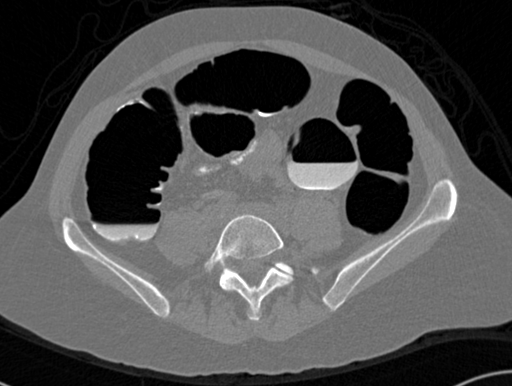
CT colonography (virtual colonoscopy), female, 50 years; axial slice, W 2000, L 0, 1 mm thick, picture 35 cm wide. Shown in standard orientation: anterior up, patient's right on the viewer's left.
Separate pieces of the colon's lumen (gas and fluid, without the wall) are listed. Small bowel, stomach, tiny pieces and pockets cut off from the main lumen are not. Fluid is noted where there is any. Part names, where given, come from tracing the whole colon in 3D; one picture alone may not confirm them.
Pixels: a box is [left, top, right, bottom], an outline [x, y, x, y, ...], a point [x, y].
The fluid lies against the back wall of the bowel, so the patient is supine (lying on the back).
Height: about 2 cm below the iliac crests. 6 separate pieces of colon lumen.
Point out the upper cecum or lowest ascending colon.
On the patient's right, [86, 88, 181, 241], 4.8 cm wide, fluid fills about 10%, tagged (420 HU), up to 15 mm deep, fluid at [92, 220, 158, 241].
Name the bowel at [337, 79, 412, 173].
Sigmoid colon near the descending colon, 3.5 cm wide.
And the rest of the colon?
Transverse colon, across the midline, [175, 49, 309, 111], 4.0 cm wide, gas-filled; some tagged residue lies along the wall.
Cecum, near the midline, [191, 113, 254, 156], 2.7 cm wide, gas-filled; some tagged residue lies along the wall.
Transverse colon, on the patient's left, [287, 118, 357, 190], 4.1 cm wide, about 45% fluid, tagged (480 HU), up to 22 mm deep, fluid at [287, 159, 357, 190].
Junction of the sigmoid and descending colon, on the patient's left, [346, 171, 407, 233], 3.7 cm wide.